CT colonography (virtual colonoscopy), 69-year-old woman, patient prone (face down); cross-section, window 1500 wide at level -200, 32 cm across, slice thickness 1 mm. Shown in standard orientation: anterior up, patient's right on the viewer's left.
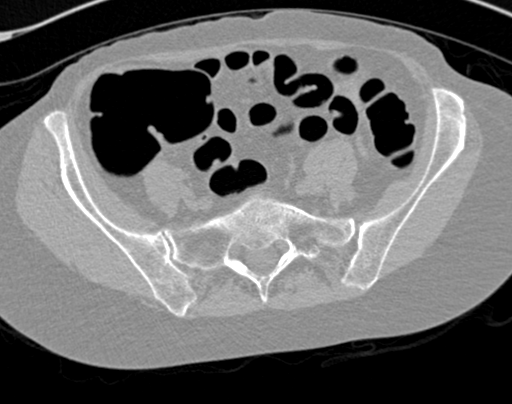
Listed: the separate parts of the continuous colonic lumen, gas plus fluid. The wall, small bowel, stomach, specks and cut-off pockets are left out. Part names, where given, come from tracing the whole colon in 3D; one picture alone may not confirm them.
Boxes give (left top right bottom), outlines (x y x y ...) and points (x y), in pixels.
Level: about 4 cm below the iliac crests. 7 separate pieces of colon lumen.
| Part | Side | Place | Width | Content |
| --- | --- | --- | --- | --- |
| cecum near the ascending colon | on the patient's right | (91 63 212 174) | 4.0 cm | almost all gas |
| sigmoid colon | on the patient's right | outline (215 137 218 137 227 142 230 152 223 160 221 160 219 157 215 157 207 168 201 169 197 166 195 162 195 152) | 1.2 cm | no fluid |
| sigmoid colon | near the midline | outline (244 160 251 160 261 165 265 172 265 178 257 183 247 185 239 191 235 189 222 195 211 188 210 181 215 172 228 166 237 171 241 161) | 1.5 cm | gas-filled, no fluid |
| sigmoid colon | on the patient's left | (336 57 355 72) | 0.9 cm | gas-filled, no fluid |
| sigmoid colon near the descending colon | on the patient's left | (360 79 383 101) | 0.9 cm | gas-filled, no fluid |
| junction of the sigmoid and descending colon | on the patient's left | (367 93 413 155) | 2.2 cm | no fluid |
| junction of the sigmoid and descending colon | on the patient's left | (393 152 412 166) | 0.6 cm | filled with gas |